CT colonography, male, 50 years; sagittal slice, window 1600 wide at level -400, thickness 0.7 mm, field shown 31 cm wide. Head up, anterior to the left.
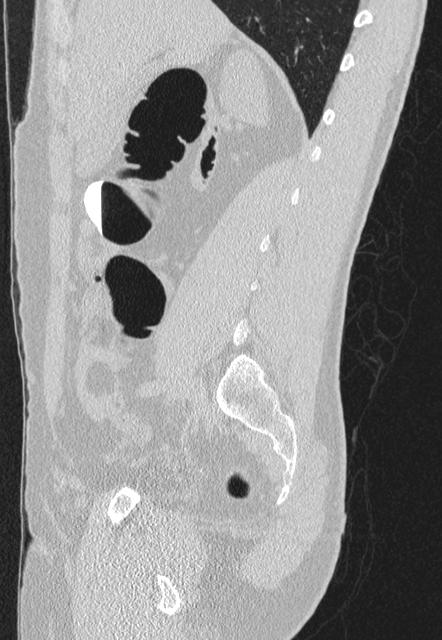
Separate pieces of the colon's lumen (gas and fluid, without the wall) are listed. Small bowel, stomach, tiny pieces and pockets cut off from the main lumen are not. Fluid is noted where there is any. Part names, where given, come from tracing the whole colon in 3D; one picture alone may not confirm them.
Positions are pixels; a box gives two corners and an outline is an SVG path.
Position: prone (lying on the front), as the fluid layers on the anterior side.
The plane lies 4 cm right of the midline. Colon lumen: 4 pieces.
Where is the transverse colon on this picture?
Outline M98 181L119 187L150 222V227L139 240L117 243L99 232L86 211L84 202L86 189Z, 3.0 cm wide, about 25% fluid, tagged bright, near 1510 HU, up to 14 mm deep, fluid at x1=84 y1=181 x2=103 y2=231; x1=124 y1=68 x2=205 y2=179, 3.8 cm wide.
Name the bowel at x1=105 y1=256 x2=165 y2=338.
Cecum, 3.6 cm wide.
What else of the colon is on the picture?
Rectum, x1=229 y1=477 x2=246 y2=496, 1.1 cm wide.